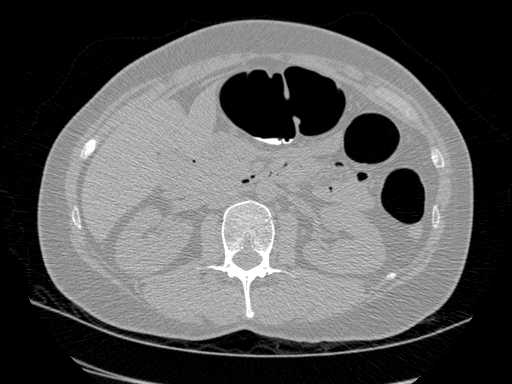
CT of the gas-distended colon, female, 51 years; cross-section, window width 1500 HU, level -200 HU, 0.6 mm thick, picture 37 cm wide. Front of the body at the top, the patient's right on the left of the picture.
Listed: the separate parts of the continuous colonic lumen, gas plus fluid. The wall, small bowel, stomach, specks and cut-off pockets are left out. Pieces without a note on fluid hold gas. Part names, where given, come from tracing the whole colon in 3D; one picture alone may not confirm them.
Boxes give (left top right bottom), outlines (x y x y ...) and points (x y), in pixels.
The fluid lies against the posterior wall of the bowel, so the patient is supine.
Height: about 9 cm above the top of the iliac crests. Colon lumen: 3 pieces.
1. Transverse colon, near the midline: (220 67 344 143); 4.1 cm wide; under 5% fluid, tagged bright, near 760 HU, up to 5 mm deep, fluid at (258 137 290 143).
2. Transverse colon near the left colic (splenic) flexure, on the patient's left: (344 114 398 162); 3.5 cm wide.
3. Descending colon, on the patient's left: (381 169 423 222); 3.0 cm wide.